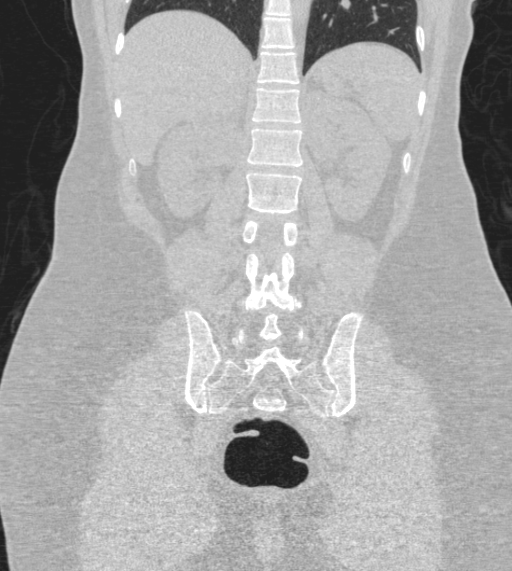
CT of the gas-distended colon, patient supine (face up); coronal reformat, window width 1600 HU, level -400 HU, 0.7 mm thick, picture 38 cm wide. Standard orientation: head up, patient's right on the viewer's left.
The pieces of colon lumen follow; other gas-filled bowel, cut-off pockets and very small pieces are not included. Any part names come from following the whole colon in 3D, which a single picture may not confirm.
Pixels: a box is [left, top, right, bottom], an outline [x, y, x, y, ...], a point [x, y].
Colon lumen: one piece.
1. Rectum near the sigmoid colon, near the midline: [225, 419, 307, 487]; 3.7 cm wide; gas only.